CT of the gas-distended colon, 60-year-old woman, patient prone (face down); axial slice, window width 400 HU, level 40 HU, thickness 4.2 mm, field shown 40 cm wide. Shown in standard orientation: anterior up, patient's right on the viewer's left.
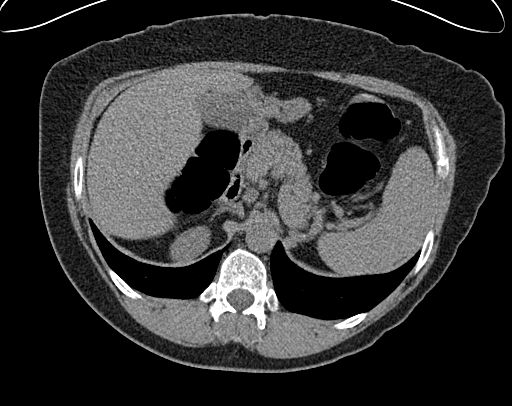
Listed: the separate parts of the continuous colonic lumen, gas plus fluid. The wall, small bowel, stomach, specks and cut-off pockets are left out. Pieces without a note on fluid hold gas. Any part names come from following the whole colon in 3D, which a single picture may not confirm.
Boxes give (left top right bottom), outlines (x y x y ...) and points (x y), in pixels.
The slice lies about 15 cm above the iliac crests. 3 separate pieces of colon lumen.
Transverse colon running into the hepatic flexure, on the patient's right, at outline (217 133 232 136 238 145 232 167 218 165 227 173 227 183 219 195 212 198 205 196 209 202 207 206 197 211 185 211 179 203 175 187 182 180 190 162 200 157 197 152 206 138): 2.8 cm wide. Descending colon, on the patient's left, at (320 144 377 193): 3.0 cm wide. Transverse colon near the left colic (splenic) flexure, on the patient's left, at (346 104 390 137): 2.5 cm wide.